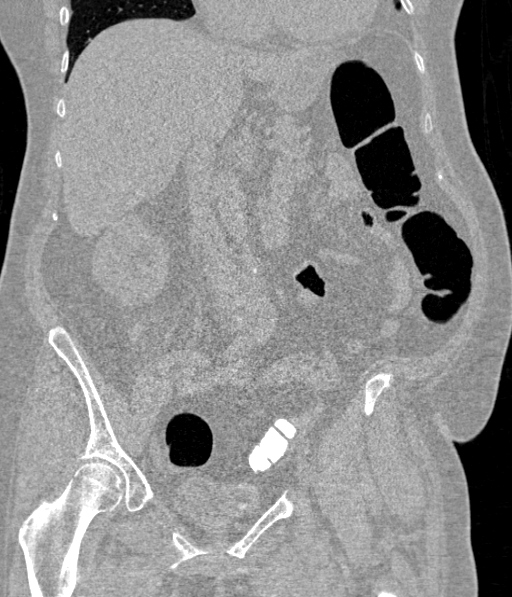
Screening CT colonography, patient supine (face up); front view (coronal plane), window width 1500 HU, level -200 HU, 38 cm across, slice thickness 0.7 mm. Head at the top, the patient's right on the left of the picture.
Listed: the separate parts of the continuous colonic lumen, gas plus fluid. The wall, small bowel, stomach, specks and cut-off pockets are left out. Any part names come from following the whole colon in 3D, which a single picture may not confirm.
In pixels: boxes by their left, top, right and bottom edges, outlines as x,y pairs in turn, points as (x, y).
6 separate pieces of colon lumen.
1. Colon, on the patient's right: (l=166, t=414, r=211, b=466); 3.1 cm wide; gas only.
2. Colon, near the midline: outline (280,418,294,419,296,425,295,432,291,438,286,439,286,446,282,455,272,461,267,468,254,470,249,463,250,455,253,449,260,444,268,430); 1.8 cm wide; filled with fluid, tagged (1020 HU).
3. Colon, on the patient's left: (l=331, t=61, r=394, b=147); 4.3 cm wide; gas only.
4. Colon, on the patient's left: (l=355, t=127, r=420, b=208); 3.9 cm wide; gas-filled, no fluid.
5. Colon, on the patient's left: (l=387, t=211, r=405, b=220); 0.7 cm wide; no fluid.
6. Colon, on the patient's left: outline (425,211,442,219,463,241,471,256,467,296,444,321,428,317,422,302,429,294,444,297,453,292,425,285,433,275,421,273,402,234,404,223); 3.5 cm wide; gas-filled, no fluid.